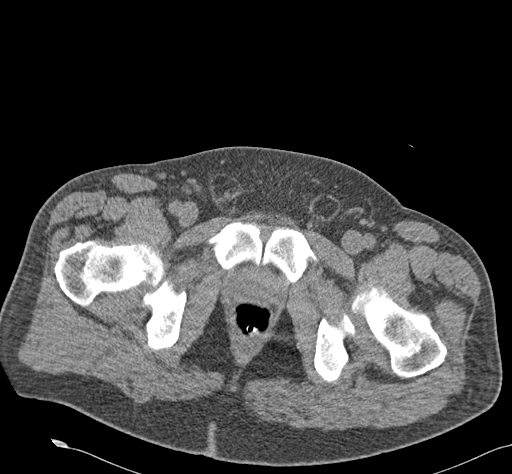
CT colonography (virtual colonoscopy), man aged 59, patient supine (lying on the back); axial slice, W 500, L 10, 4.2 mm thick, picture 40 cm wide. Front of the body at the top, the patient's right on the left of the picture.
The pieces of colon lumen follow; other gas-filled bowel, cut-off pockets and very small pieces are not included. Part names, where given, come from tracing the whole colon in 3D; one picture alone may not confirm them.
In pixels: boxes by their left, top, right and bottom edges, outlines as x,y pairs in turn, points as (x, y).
Height: about 17 cm below the iliac crests. Colon lumen: one piece.
| Part | Side | Place | Width | Content |
| --- | --- | --- | --- | --- |
| rectum | near the midline | outline (240,307,248,307,260,312,265,311,267,316,264,325,255,325,253,321,250,321,244,327,245,331,239,320,240,313,237,309) | 1.1 cm | gas-filled, no fluid |